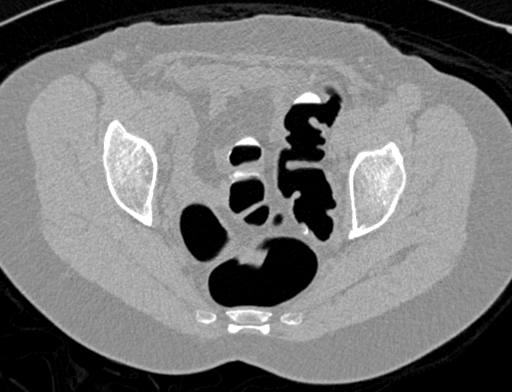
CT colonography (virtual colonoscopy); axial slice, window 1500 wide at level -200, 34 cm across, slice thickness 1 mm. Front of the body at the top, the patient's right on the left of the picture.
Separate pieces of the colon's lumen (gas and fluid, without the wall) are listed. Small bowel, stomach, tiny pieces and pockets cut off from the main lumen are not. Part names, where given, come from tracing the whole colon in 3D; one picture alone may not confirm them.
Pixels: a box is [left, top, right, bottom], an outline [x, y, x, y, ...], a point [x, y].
Patient prone (lying on the front): fluid settles along the anterior wall.
Height: about 11 cm below the top of the iliac crests. Colon lumen: 6 pieces.
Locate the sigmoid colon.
On the patient's right, [181, 205, 226, 260], 2.6 cm wide, no fluid; near the midline, [230, 137, 260, 164], 1.5 cm wide, fluid fills about 30%, tagged bright, near 740 HU, up to 7 mm deep, fluid at [235, 137, 258, 147]; near the midline, [230, 180, 263, 212], 1.7 cm wide, gas-filled, no fluid; near the midline, [245, 206, 268, 224], 0.9 cm wide, no fluid; on the patient's left, outline [305, 93, 316, 95, 324, 104, 334, 94, 339, 98, 338, 110, 329, 126, 314, 115, 307, 119, 324, 140, 315, 145, 323, 152, 322, 157, 284, 162, 289, 171, 322, 171, 335, 204, 324, 212, 332, 223, 324, 240, 295, 216, 295, 200, 301, 192, 295, 189, 285, 196, 278, 184, 280, 155, 292, 147, 286, 138, 291, 134, 285, 126, 286, 115, 293, 101], 2.0 cm wide, 5% of it is fluid, contrast-tagged, about 840 HU, up to 9 mm deep, fluid at [293, 93, 323, 105].
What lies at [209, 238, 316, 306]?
Rectosigmoid region, 3.3 cm wide, filled with gas.